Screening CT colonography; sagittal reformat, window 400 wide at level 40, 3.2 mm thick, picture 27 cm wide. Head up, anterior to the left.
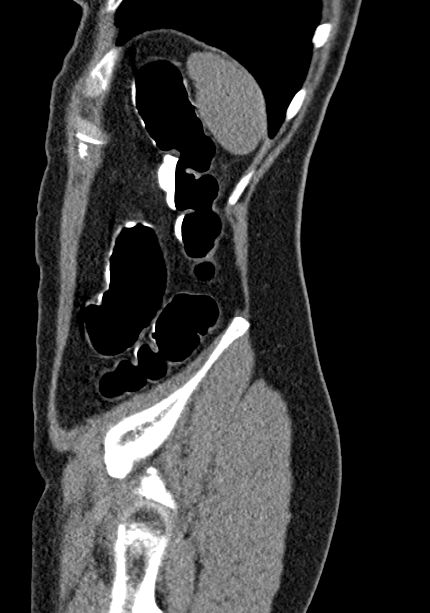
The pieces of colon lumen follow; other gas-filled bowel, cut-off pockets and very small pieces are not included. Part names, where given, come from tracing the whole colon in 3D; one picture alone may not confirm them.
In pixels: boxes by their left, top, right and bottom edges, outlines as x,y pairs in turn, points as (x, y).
Position: prone (face down), as the fluid layers on the anterior side.
The plane lies 10 cm left of the midline. 6 separate pieces of colon lumen.
1. Transverse colon: outline (136,226,149,229,153,235,164,270,163,287,153,314,132,342,114,353,103,353,90,334,87,310,106,304,104,296,111,288,106,282,106,268,114,254,111,252,115,252,123,231); 3.6 cm wide; a little fluid, tagged (520 HU), up to 4 mm deep, fluid at (l=106, t=263, r=111, b=282).
2. Sigmoid colon: outline (124,363,134,368,141,375,142,383,134,388,122,387,117,392,109,393,108,395,107,393,103,392,103,380,109,375,113,377,117,373,120,365); 1.4 cm wide; gas-filled, no fluid.
3. Descending colon near the splenic flexure: outline (157,64,165,64,177,73,201,132,213,145,204,170,190,165,180,167,195,182,209,176,216,185,208,209,218,228,210,247,199,256,191,256,187,244,176,233,179,217,195,215,198,209,171,208,168,192,159,180,159,169,165,159,181,159,182,152,176,147,158,146,133,101,133,86,140,73); 3.1 cm wide; fluid fills about 10%, contrast-tagged, about 1390 HU, up to 14 mm deep, fluid at (l=133, t=85, r=136, b=104), (l=159, t=158, r=180, b=208) and (l=176, t=216, r=185, b=239).
4. Sigmoid colon: (l=139, t=348, r=163, b=377); 1.4 cm wide; no fluid.
5. Junction of the sigmoid and descending colon: outline (178,296,207,297,213,302,216,315,214,320,205,326,204,333,194,331,197,340,189,352,182,358,172,359,162,353,157,337,153,335,157,331,157,322,163,312); 2.4 cm wide; no fluid.
6. Descending colon: (l=197, t=264, r=210, b=277); 0.8 cm wide; no fluid.